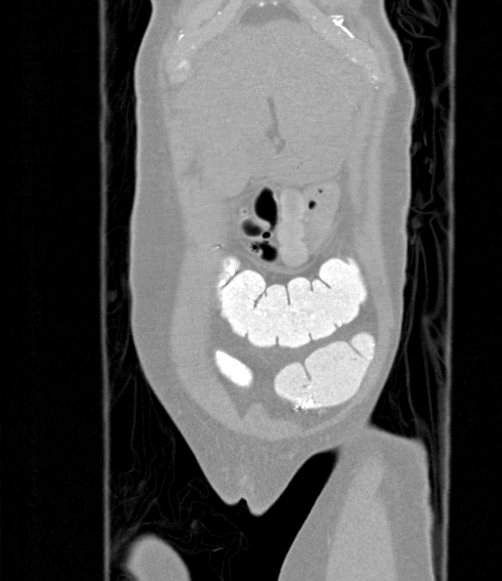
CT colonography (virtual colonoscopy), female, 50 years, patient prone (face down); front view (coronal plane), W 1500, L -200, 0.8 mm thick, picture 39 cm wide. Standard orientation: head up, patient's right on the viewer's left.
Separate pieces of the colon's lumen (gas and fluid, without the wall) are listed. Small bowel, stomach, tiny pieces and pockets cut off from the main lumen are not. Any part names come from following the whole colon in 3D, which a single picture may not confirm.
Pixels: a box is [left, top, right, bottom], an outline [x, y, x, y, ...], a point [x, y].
Colon lumen: 2 pieces.
| Part | Side | Place | Width | Content |
| --- | --- | --- | --- | --- |
| transverse colon | across the midline | outline [226, 258, 235, 258, 239, 271, 248, 269, 260, 275, 267, 286, 280, 285, 257, 318, 258, 327, 276, 325, 291, 312, 295, 296, 287, 287, 290, 280, 317, 280, 321, 266, 330, 259, 358, 268, 366, 296, 358, 314, 330, 335, 297, 346, 254, 344, 249, 340, 252, 328, 236, 327, 221, 313, 217, 283] | 4.2 cm | filled with fluid, tagged bright, near 480 HU |
| sigmoid colon | on the patient's left | outline [355, 334, 369, 334, 374, 338, 377, 352, 357, 394, 344, 397, 341, 404, 315, 408, 296, 406, 278, 395, 273, 380, 279, 370, 314, 357, 336, 363, 337, 350, 352, 348, 345, 344] | 3.7 cm | filled with fluid, tagged bright, near 370 HU |